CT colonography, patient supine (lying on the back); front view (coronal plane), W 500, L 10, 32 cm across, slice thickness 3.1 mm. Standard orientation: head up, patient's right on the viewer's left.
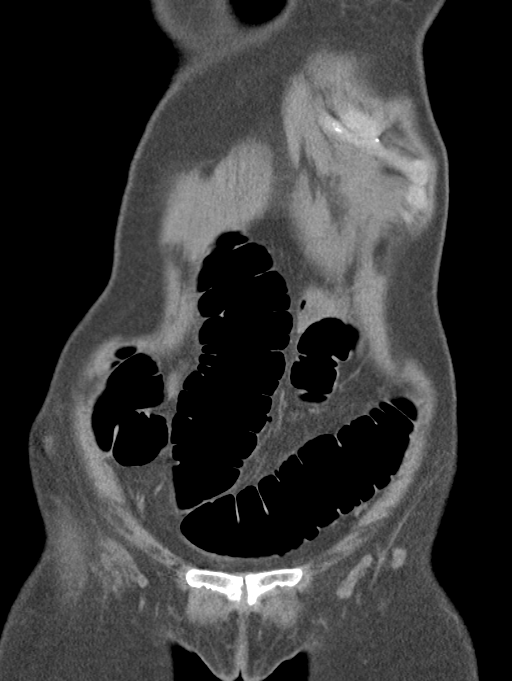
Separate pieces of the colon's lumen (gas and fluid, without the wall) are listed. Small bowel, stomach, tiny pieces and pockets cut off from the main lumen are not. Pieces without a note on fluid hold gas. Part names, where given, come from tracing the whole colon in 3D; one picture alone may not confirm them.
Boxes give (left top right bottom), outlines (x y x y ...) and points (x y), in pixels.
The open lumen of the colon shows in 4 places.
1. Colon, on the patient's right: outline (135 355 151 362 154 371 144 378 160 376 161 388 153 404 135 406 125 414 142 414 148 420 158 416 163 420 166 439 147 461 123 463 114 453 122 420 113 424 110 444 105 448 99 440 95 416 108 395 114 371); 2.5 cm wide.
2. Colon, near the midline: outline (228 236 242 239 228 252 253 245 266 254 267 268 250 277 278 276 284 291 277 295 287 297 287 306 268 313 287 313 290 326 283 347 266 350 280 353 283 367 272 391 258 392 269 398 266 418 257 431 244 429 255 443 245 457 235 457 240 465 228 466 237 471 235 479 209 497 189 493 198 501 184 506 178 498 176 468 182 462 174 456 173 424 177 415 194 419 178 410 180 394 190 392 185 383 194 372 206 375 199 366 213 366 201 361 202 355 219 354 203 351 210 342 202 341 201 331 209 319 224 319 227 309 203 313 200 302 215 287 200 287 208 259); 4.1 cm wide.
3. Colon, across the midline: outline (383 406 410 423 394 471 380 487 372 483 370 495 358 497 350 509 336 506 335 517 316 523 311 537 302 536 281 552 231 554 203 548 182 531 192 512 228 496 239 528 238 496 247 488 255 490 269 519 261 481 272 476 281 485 277 473 292 457 304 468 300 450 318 437 333 437 343 450 340 432 364 416 381 428 372 412 390 418); 3.6 cm wide.
4. Colon, on the patient's left: outline (330 319 348 329 351 339 344 358 335 353 329 354 330 360 335 363 331 366 334 376 328 392 314 393 320 397 317 399 309 396 314 393 312 391 292 382 292 370 295 363 302 362 301 357 309 357 308 353 299 349 302 337 314 324); 2.1 cm wide.